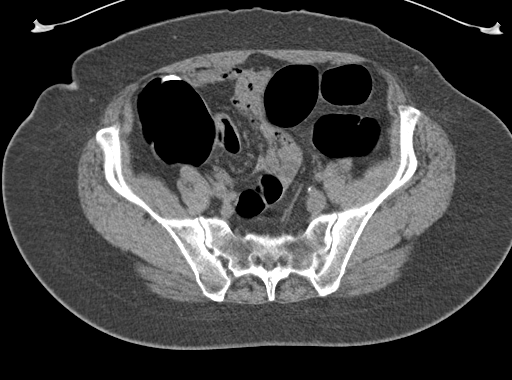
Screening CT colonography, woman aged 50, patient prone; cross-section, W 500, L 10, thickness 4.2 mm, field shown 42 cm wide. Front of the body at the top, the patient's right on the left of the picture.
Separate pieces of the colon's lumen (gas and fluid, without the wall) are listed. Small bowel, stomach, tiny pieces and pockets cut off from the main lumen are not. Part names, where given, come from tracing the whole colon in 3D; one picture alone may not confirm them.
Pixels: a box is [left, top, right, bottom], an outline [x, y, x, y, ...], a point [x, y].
Height: about 6 cm below the top of the iliac crests. Colon lumen: 4 pieces.
1. Cecum, on the patient's right: [140, 80, 212, 164]; 5.1 cm wide; gas-filled; some tagged residue lies along the wall.
2. Sigmoid colon, near the midline: [265, 66, 316, 125]; 4.0 cm wide; no fluid.
3. Sigmoid colon near the descending colon, on the patient's left: [314, 116, 377, 155]; 3.2 cm wide; gas-filled, no fluid.
4. Sigmoid colon, on the patient's left: [323, 65, 370, 103]; 3.1 cm wide; no fluid.